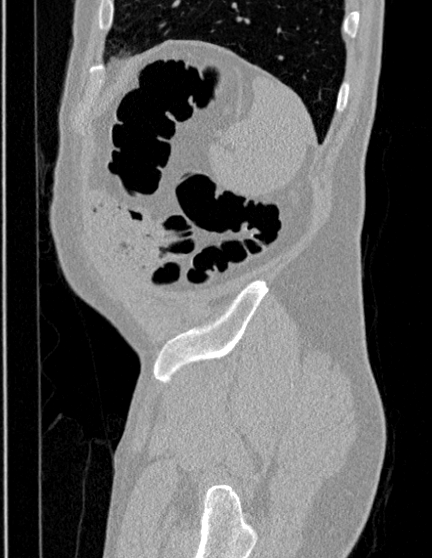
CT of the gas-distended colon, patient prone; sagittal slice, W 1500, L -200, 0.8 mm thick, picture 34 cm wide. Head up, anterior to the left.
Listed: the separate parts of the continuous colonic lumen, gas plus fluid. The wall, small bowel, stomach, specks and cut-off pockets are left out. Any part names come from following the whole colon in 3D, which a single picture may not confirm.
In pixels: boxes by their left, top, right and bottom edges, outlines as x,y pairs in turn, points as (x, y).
The plane lies 12 cm left of the midline. Colon lumen: 4 pieces.
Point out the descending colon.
Outline (194,175,206,176,214,183,215,200,224,191,229,191,245,199,242,203,244,207,250,201,255,206,259,203,265,207,275,206,280,222,275,238,267,244,256,238,254,235,261,231,255,226,248,228,247,220,242,221,236,231,231,228,209,230,196,224,184,212,176,194,176,188), 2.8 cm wide, filled with gas; outline (234,241,242,246,246,254,245,257,238,261,227,261,226,267,221,271,216,263,213,263,211,266,213,269,207,268,203,271,206,276,201,282,197,283,188,279,187,274,189,270,196,269,194,265,196,255,208,247,213,246,221,250,222,244), 1.5 cm wide, gas-filled, no fluid; (l=244, t=240, r=260, b=253), 0.6 cm wide, gas only.
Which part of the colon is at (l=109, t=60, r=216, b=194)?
Splenic flexure running into the transverse colon, 3.9 cm wide, gas-filled, no fluid.